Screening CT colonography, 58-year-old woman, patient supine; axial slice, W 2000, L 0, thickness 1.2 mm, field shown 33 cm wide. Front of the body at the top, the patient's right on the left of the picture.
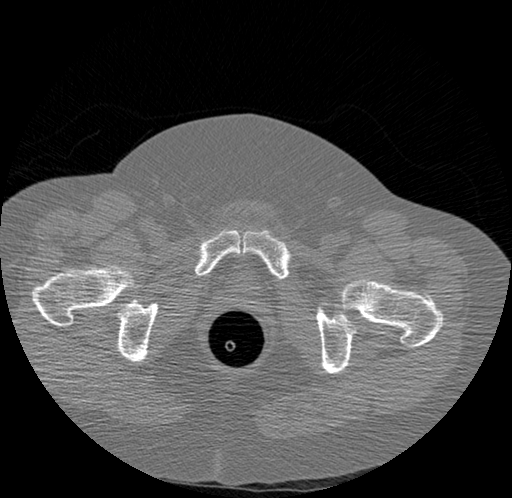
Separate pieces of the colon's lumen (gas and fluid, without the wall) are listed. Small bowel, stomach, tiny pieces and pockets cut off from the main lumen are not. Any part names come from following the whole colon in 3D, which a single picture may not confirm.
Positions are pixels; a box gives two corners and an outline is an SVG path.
Level: about 14 cm below the iliac crests. Colon lumen: one piece.
Rectum at x1=209 y1=311 x2=263 y2=366: 3.2 cm wide, filled with gas.